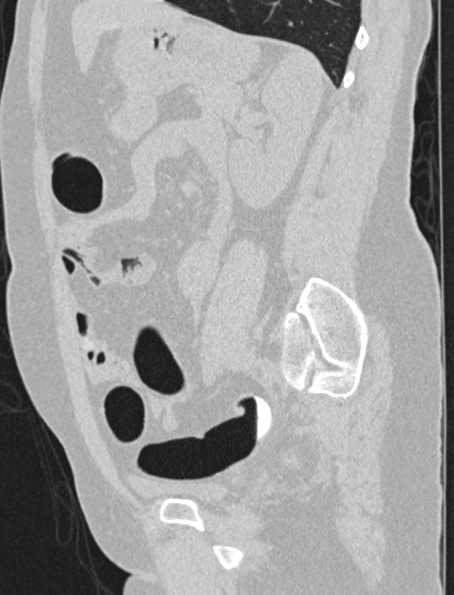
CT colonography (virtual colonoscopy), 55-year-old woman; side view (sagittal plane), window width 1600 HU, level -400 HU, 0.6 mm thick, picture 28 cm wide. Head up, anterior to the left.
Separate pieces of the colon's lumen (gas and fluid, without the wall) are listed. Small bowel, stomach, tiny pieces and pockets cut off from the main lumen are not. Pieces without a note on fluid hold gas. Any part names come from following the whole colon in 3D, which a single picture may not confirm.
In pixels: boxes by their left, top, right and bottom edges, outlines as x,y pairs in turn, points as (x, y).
Position: supine (face up), as the fluid layers on the back side.
The plane lies 5 cm left of the midline. The open lumen of the colon shows in 4 places.
Transverse colon at (l=52, t=155, r=101, b=212): 2.9 cm wide. Sigmoid colon at (l=105, t=386, r=143, b=440): 2.3 cm wide. Sigmoid colon at (l=134, t=328, r=182, b=393): 2.3 cm wide. Sigmoid colon at outline (256,397,268,406,270,421,256,446,241,459,208,476,194,478,158,476,140,467,138,458,147,445,188,437,202,440,212,428,243,416,246,408,241,401): 2.5 cm wide, fluid fills about 10%, tagged (780 HU), up to 11 mm deep, fluid at (l=253, t=397, r=270, b=446).